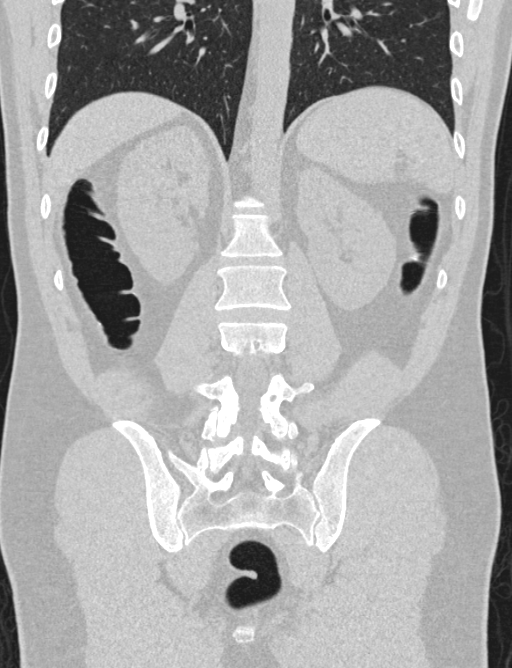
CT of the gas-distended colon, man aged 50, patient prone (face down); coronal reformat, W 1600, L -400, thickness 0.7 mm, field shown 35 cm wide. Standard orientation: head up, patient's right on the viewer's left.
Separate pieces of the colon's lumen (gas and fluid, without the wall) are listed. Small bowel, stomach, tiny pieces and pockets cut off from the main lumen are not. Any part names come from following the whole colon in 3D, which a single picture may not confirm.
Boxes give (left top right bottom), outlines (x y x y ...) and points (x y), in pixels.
4 separate pieces of colon lumen.
1. Ascending colon near the right colic (hepatic) flexure, on the patient's right: outline (81 179 89 184 90 189 85 192 99 211 88 207 87 214 106 222 114 234 113 239 96 236 111 245 118 254 117 261 130 274 131 287 117 292 133 295 139 304 137 315 123 318 125 322 139 322 125 347 110 343 104 325 74 275 66 243 65 210 69 193); 3.1 cm wide; gas only.
2. Rectum near the sigmoid colon, near the midline: (227 542 279 607); 1.9 cm wide; no fluid.
3. Descending colon, on the patient's left: (402 263 423 291); 1.3 cm wide; gas-filled, no fluid.
4. Descending colon, on the patient's left: outline (425 199 431 200 436 204 436 228 428 254 423 258 425 255 422 251 419 251 420 248 412 240 410 225 415 214 425 214 431 209 428 204 423 202); 1.8 cm wide; gas only.